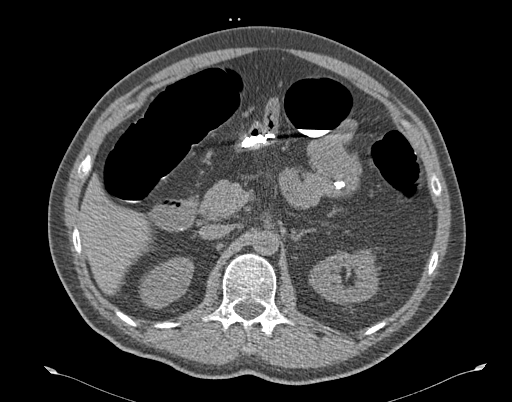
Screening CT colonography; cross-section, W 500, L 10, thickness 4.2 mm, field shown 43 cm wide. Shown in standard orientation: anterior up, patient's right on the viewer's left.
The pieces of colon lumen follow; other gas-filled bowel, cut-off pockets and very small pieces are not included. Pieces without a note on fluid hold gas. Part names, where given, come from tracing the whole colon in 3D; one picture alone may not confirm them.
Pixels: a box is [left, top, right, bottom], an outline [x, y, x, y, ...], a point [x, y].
Patient supine: fluid settles along the back wall.
Level: about 14 cm above the top of the iliac crests. 3 separate pieces of colon lumen.
1. Transverse colon running into the hepatic flexure, on the patient's right: outline [212, 69, 221, 70, 236, 90, 238, 103, 233, 111, 197, 142, 192, 142, 142, 197, 130, 201, 113, 193, 107, 186, 106, 165, 123, 135, 145, 118, 150, 106, 168, 87]; 4.9 cm wide.
2. Transverse colon, on the patient's left: [285, 79, 350, 136]; 4.0 cm wide; 5% of it is fluid, tagged bright, near 1120 HU, up to 7 mm deep, fluid at [299, 128, 328, 136].
3. Descending colon, on the patient's left: [373, 132, 417, 188]; 2.8 cm wide.